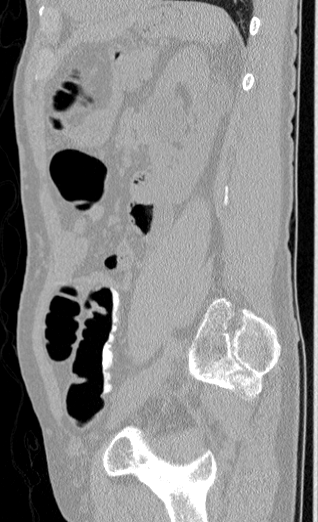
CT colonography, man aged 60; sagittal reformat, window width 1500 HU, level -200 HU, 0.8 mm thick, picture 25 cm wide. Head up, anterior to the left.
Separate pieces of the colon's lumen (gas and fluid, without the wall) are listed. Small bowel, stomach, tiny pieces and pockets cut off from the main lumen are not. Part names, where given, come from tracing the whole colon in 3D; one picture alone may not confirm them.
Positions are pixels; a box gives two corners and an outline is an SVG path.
The fluid lies against the posterior wall of the bowel, so the patient is supine (lying on the back).
The plane lies 5 cm left of the midline. The open lumen of the colon shows in 4 places.
1. Sigmoid colon: x1=46 y1=296 x2=79 y2=360; 2.2 cm wide; no fluid.
2. Transverse colon: x1=50 y1=149 x2=106 y2=202; 3.5 cm wide; gas-filled, no fluid.
3. Transverse colon: outline M65 83L73 84L76 87L77 91L74 94L72 101L64 109H56L54 105V99L57 93L59 91L68 94L72 93L71 89L65 87Z; 1.2 cm wide; filled with gas.
4. Sigmoid colon: outline M104 288L115 290L118 295L115 315L118 322L116 329L108 332L113 338L108 347L110 362L104 371L109 374L110 387L108 392L99 394L102 406L81 422L69 414L67 396L71 385L88 380L73 372V364L79 344L84 339L85 321L92 319L94 312L104 316L108 313L104 306L90 297Z; 2.7 cm wide; about 15% fluid, contrast-tagged, about 500 HU, up to 7 mm deep, fluid at x1=110 y1=290 x2=118 y2=331, x1=101 y1=335 x2=113 y2=370 and x1=102 y1=373 x2=110 y2=393.